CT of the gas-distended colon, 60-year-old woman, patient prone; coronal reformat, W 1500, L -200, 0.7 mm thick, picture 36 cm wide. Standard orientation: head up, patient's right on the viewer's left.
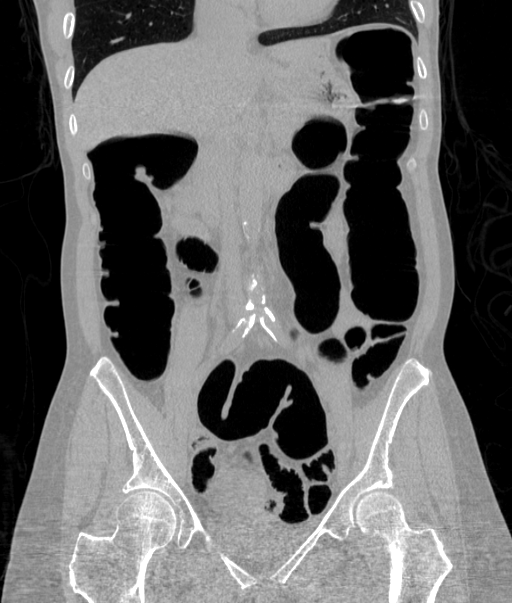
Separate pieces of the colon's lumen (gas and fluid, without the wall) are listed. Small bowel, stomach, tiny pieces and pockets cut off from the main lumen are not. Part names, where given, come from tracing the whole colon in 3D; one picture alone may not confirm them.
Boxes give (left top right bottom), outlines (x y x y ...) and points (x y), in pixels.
Colon lumen: 6 pieces.
| Part | Side | Place | Width | Content |
| --- | --- | --- | --- | --- |
| colonic loop | on the patient's right | outline (162 134 190 140 197 147 187 170 166 188 155 186 154 176 147 173 144 165 134 167 133 178 145 184 159 209 161 224 152 237 162 242 170 284 167 296 173 303 164 369 158 376 142 379 122 359 112 340 119 337 119 332 111 329 104 316 107 307 118 307 120 301 108 299 101 287 103 276 108 278 110 271 102 266 100 250 106 241 99 236 104 228 94 199 95 174 88 154 108 141) | 4.1 cm | no fluid |
| colonic loop | across the midline | outline (276 360 305 374 324 414 326 443 304 458 286 454 273 427 277 416 294 401 288 398 290 384 267 425 254 434 221 438 204 425 199 415 201 390 220 364 229 361 234 367 220 410 223 421 228 417 243 374 258 361) | 3.4 cm | gas-filled, no fluid |
| colonic loop | on the patient's left | (276 175 339 332) | 3.2 cm | gas only |
| colonic loop | on the patient's left | (292 121 346 167) | 3.1 cm | gas only |
| colonic loop | on the patient's left | (336 28 413 101) | 4.3 cm | gas-filled, no fluid |
| colonic loop | on the patient's left | (344 104 417 320) | 4.6 cm | gas-filled, no fluid |